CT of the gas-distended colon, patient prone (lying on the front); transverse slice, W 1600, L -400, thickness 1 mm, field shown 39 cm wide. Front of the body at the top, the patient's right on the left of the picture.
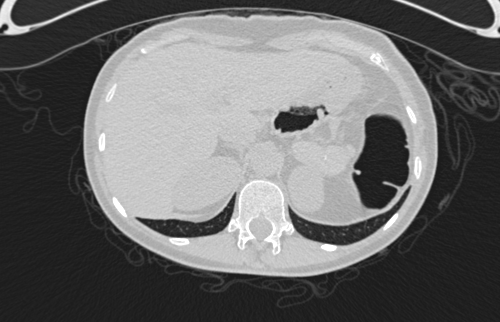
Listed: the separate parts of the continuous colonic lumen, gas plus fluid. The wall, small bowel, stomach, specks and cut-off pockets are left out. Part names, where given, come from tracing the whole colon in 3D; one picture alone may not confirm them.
Boxes give (left top right bottom), outlines (x y x y ...) and points (x y), in pixels.
The slice lies about 16 cm above the top of the iliac crests. The open lumen of the colon shows in one place.
Splenic flexure, on the patient's left, at (353 116 408 208): 3.5 cm wide, filled with gas.